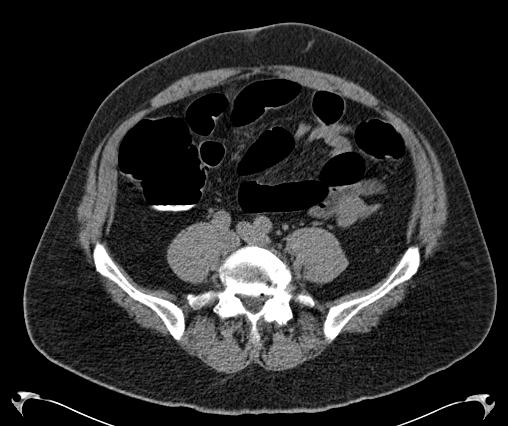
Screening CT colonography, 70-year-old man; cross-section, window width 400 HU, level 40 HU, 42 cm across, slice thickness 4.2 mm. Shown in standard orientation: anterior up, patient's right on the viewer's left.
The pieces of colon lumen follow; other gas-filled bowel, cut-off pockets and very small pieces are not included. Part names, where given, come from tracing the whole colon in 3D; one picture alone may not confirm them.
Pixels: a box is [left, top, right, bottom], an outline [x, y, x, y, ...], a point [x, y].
Position: supine (face up), as the fluid layers on the posterior side.
The slice lies about 2 cm below the iliac crests. Colon lumen: 2 pieces.
Cecum, on the patient's right, at [120, 120, 203, 210]: 4.9 cm wide, fluid fills about 5%, tagged bright, near 350 HU, up to 7 mm deep, fluid at [153, 202, 192, 210]. Sigmoid-descending junction, on the patient's left, at [357, 121, 398, 156]: 2.4 cm wide, gas-filled, no fluid.
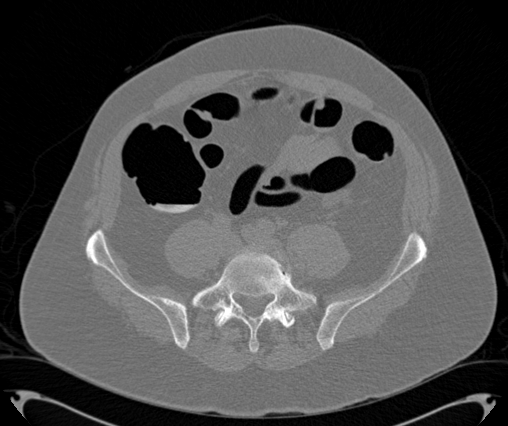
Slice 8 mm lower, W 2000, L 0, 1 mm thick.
The open lumen of the colon shows in 2 places.
Cecum, on the patient's right, at [122, 124, 204, 212]: 5.1 cm wide, about 5% fluid, tagged (400 HU), up to 9 mm deep, fluid at [150, 202, 195, 212]. Sigmoid-descending junction, on the patient's left, at [352, 121, 392, 160]: 2.6 cm wide, gas only.
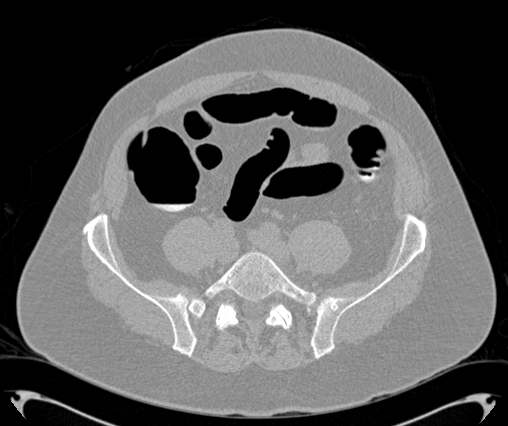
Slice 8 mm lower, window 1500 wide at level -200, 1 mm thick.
2 separate pieces of colon lumen.
Cecum, on the patient's right, at [127, 127, 198, 210]: 4.9 cm wide, about 5% fluid, tagged (420 HU), up to 7 mm deep, fluid at [153, 203, 190, 210]. Sigmoid-descending junction, on the patient's left, at [348, 125, 384, 167]: 2.3 cm wide, no fluid.